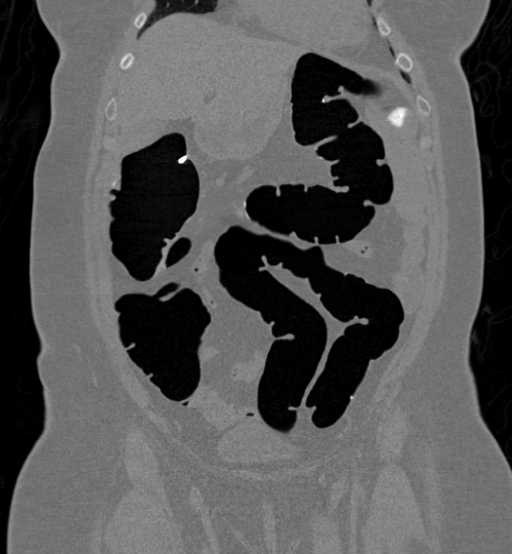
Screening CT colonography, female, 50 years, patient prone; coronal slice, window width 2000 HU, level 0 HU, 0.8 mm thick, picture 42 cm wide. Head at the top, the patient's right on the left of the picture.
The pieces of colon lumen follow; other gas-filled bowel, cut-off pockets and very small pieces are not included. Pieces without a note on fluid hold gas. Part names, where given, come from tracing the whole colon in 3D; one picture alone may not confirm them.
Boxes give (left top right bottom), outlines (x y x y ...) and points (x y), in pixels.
6 separate pieces of colon lumen.
1. Transverse colon, on the patient's right: (110 134 198 280); 6.1 cm wide; gas-filled; some tagged residue lies along the wall.
2. Cecum, on the patient's right: outline (171 283 176 285 175 289 159 296 160 301 188 289 199 297 209 315 196 349 196 386 180 400 167 397 151 380 154 374 146 374 131 358 127 351 136 343 124 345 120 335 121 312 116 309 116 302 123 296 152 297); 5.4 cm wide.
3. Transverse colon, on the patient's right: outline (181 238 187 239 189 241 189 248 183 256 167 266 165 264 170 249); 1.2 cm wide.
4. Sigmoid colon, on the patient's left: outline (234 226 301 251 318 247 329 268 389 290 399 300 403 315 394 342 368 360 331 424 315 424 317 407 307 406 307 398 334 342 349 326 367 325 369 319 355 314 340 320 307 276 260 257 257 270 310 305 326 333 298 406 286 408 295 412 292 425 286 430 270 425 258 407 260 380 274 341 295 336 274 335 275 322 268 323 221 282 215 247); 4.0 cm wide.
5. Transverse colon, on the patient's left: outline (307 54 372 84 368 93 340 84 338 94 319 101 349 103 357 117 346 127 361 122 379 137 383 157 375 164 386 165 391 175 388 200 364 199 372 217 341 242 337 234 335 242 319 243 316 235 312 242 294 230 272 230 246 209 248 197 261 186 275 187 277 197 287 184 302 184 304 192 316 185 335 193 350 189 334 184 339 177 331 170 340 160 317 152 337 134 306 144 295 137 292 82 298 60); 4.0 cm wide; gas, with bright residue at its wall.
6. Descending colon running into the splenic flexure, on the patient's left: (388 108 406 127); 1.3 cm wide; fluid-filled, almost no gas, tagged bright, near 760 HU.